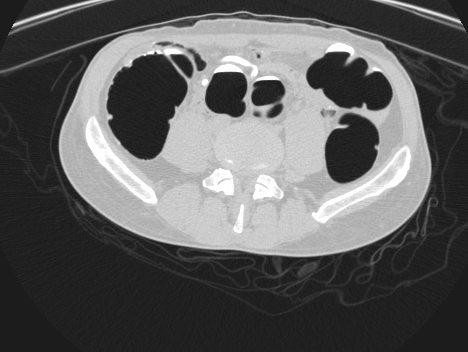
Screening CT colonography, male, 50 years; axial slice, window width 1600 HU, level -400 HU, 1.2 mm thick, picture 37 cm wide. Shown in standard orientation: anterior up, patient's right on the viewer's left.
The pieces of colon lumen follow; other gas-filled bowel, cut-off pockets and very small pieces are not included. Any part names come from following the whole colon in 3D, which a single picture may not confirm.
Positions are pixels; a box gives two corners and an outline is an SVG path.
Position: prone (face down), as the fluid layers on the front side.
The slice lies about 1 cm below the iliac crests. 6 separate pieces of colon lumen.
Ascending colon, on the patient's right, at outline M167 49L177 50L187 59L191 74L183 71L171 53L163 54L185 81L186 91L167 119L168 129L158 153L141 158L122 144L109 124L113 118L107 108L109 91L118 72L130 68L134 60L149 51Z: 5.1 cm wide, a little fluid, contrast-tagged, about 930 HU, up to 5 mm deep, fluid at x1=159 y1=49 x2=179 y2=55. Sigmoid colon, near the midline, at x1=206 y1=58 x2=246 y2=116: 2.8 cm wide, fluid fills about 15%, tagged (1360 HU), up to 13 mm deep, fluid at x1=214 y1=58 x2=241 y2=73. Sigmoid colon, near the midline, at x1=252 y1=76 x2=283 y2=105: 2.0 cm wide, fluid fills about 10%, contrast-tagged, about 1190 HU, up to 4 mm deep, fluid at x1=258 y1=76 x2=277 y2=80. Sigmoid colon, near the midline, at x1=268 y1=104 x2=281 y2=116: 0.6 cm wide, gas-filled, no fluid. Sigmoid colon, on the patient's left, at outline M334 44L347 45L353 49L355 55L349 53L344 66L361 58L366 63L364 76L376 69L386 79L391 89L386 105L371 109L363 101L360 106H340L325 94L322 87L311 86L307 79L309 68L323 58L327 49Z: 3.1 cm wide, 5% of it is fluid, tagged bright, near 1250 HU, up to 10 mm deep, fluid at x1=327 y1=44 x2=355 y2=56. Junction of the sigmoid and descending colon, on the patient's left, at x1=325 y1=114 x2=378 y2=182: 3.8 cm wide, gas only.